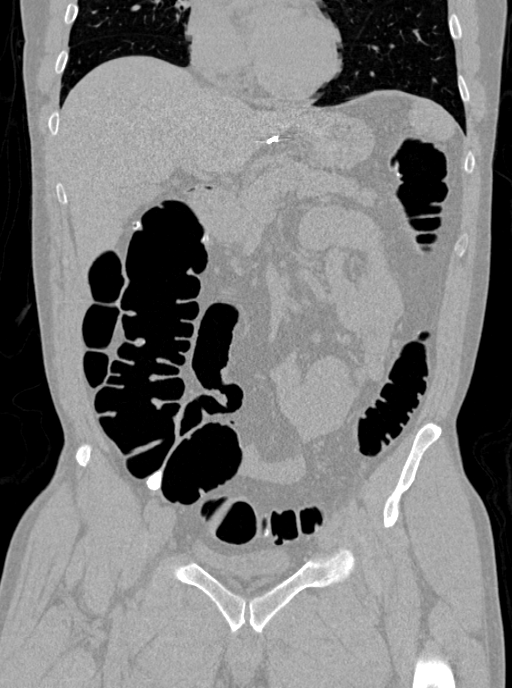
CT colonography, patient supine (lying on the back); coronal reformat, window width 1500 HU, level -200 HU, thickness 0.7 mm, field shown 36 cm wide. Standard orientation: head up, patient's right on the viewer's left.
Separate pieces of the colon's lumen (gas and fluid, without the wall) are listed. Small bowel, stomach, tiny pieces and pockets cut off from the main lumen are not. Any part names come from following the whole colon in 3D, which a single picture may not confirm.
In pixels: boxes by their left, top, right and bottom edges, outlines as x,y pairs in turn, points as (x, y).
Colon lumen: 10 pieces.
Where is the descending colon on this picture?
Descending colon running into the splenic flexure, on the patient's left, (l=392, t=140, r=447, b=216), 3.0 cm wide, a trace of fluid; on the patient's left, (l=410, t=218, r=439, b=229), 0.8 cm wide, gas only; on the patient's left, (l=417, t=234, r=434, b=242), 0.7 cm wide, filled with gas.
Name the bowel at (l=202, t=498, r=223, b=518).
Sigmoid colon, 0.8 cm wide, filled with gas.
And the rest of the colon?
Ascending colon near the cecum, on the patient's right, outline (165,201,183,203,193,213,202,228,206,262,199,273,191,266,185,271,197,278,197,294,174,302,196,302,198,308,194,318,179,319,192,325,191,335,173,337,189,343,177,352,184,361,156,357,178,371,147,377,183,383,178,399,149,400,156,410,179,405,171,417,173,442,155,470,161,471,159,487,150,488,150,476,133,475,127,460,163,439,124,453,100,422,117,412,97,411,95,400,104,387,125,386,107,382,121,375,111,371,113,361,135,365,120,357,119,347,146,343,142,336,127,338,123,327,124,314,137,315,121,307,130,283,126,260,134,233,143,229,142,217,152,208,163,209), 4.4 cm wide, a little fluid, tagged (1060 HU), fluid at (l=148, t=471, r=161, b=488).
Cecum, on the patient's right, (l=162, t=423, r=241, b=503), 3.9 cm wide, no fluid.
Sigmoid colon, near the midline, (l=216, t=502, r=255, b=543), 2.3 cm wide, filled with gas.
Sigmoid colon, near the midline, (l=271, t=511, r=297, b=544), 1.6 cm wide, no fluid.
Sigmoid colon, on the patient's left, (l=300, t=507, r=321, b=533), 1.2 cm wide, filled with gas.
Sigmoid-descending junction, on the patient's left, outline (412,342,422,344,424,350,426,375,421,377,425,381,424,391,416,393,418,402,416,407,406,412,408,419,405,424,402,421,398,423,401,427,399,433,392,437,386,432,384,436,388,443,381,440,376,453,365,454,360,450,360,419,367,417,369,408,377,408,376,401,387,401,381,395,382,389,386,384,394,383,389,378,390,372,404,347), 2.1 cm wide, filled with gas.